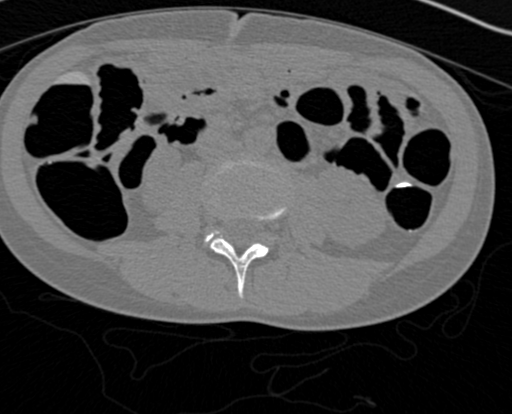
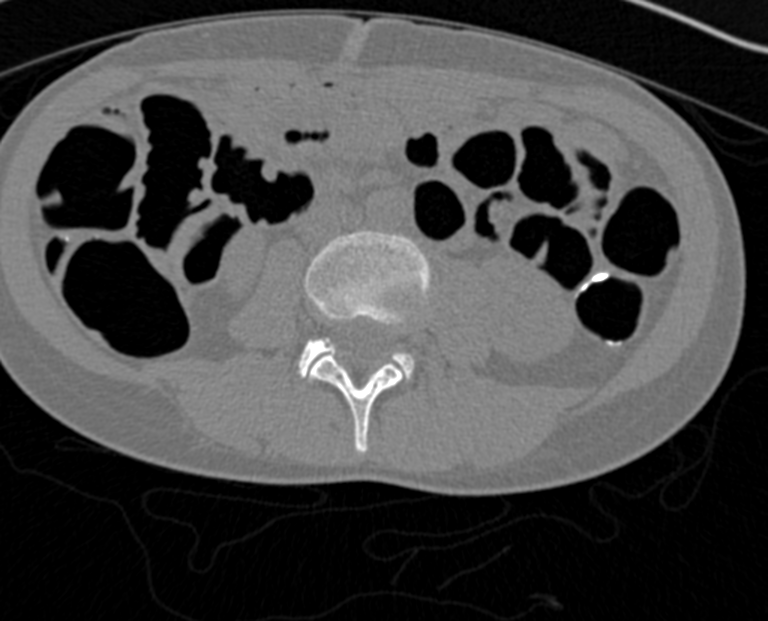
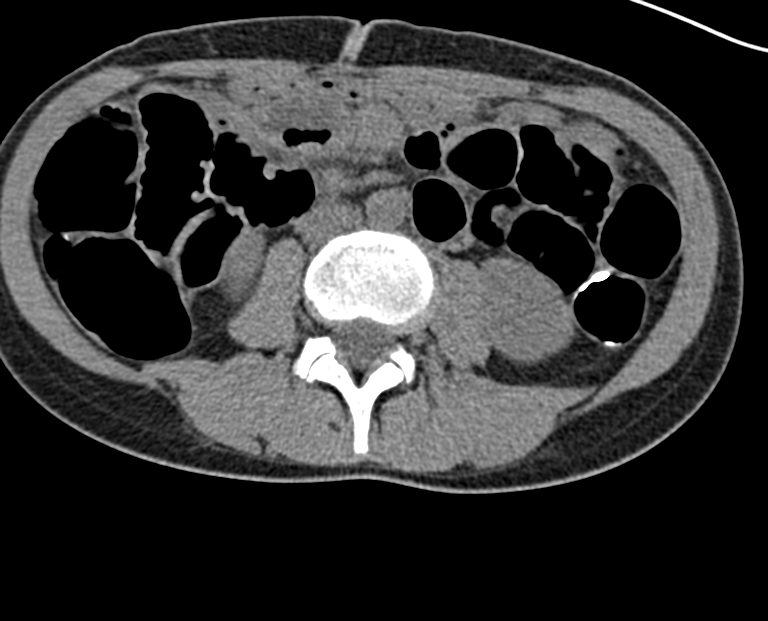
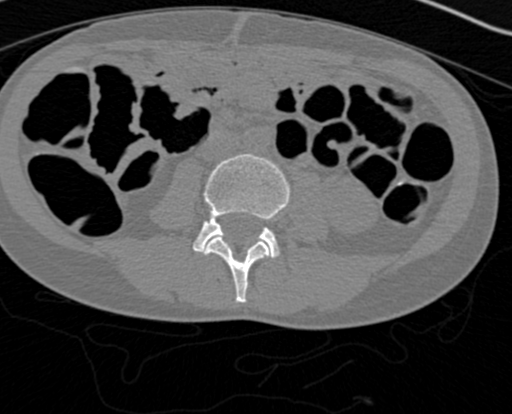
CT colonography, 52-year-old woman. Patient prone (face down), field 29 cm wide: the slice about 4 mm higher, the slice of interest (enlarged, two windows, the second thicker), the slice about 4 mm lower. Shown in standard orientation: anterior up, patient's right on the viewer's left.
Level: about 4 cm above the top of the iliac crests.
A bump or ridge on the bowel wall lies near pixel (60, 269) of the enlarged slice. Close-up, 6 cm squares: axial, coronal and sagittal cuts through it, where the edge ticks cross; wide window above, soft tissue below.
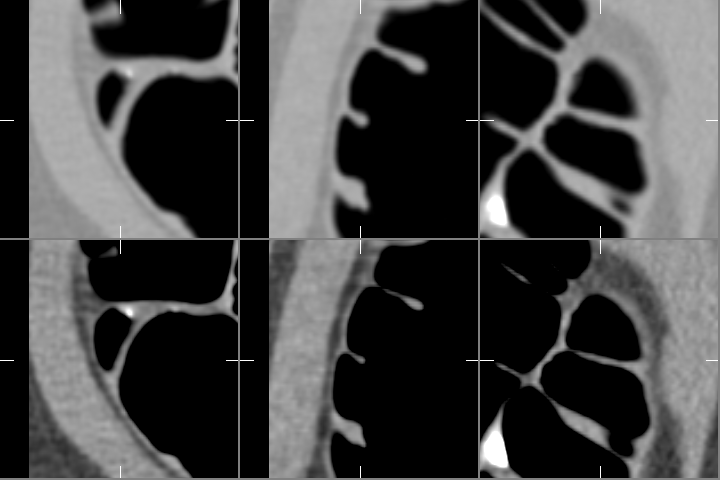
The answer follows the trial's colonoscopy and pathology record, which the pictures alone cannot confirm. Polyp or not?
No polyp was recorded on CT or at colonoscopy, so this is likely a fold or residue.